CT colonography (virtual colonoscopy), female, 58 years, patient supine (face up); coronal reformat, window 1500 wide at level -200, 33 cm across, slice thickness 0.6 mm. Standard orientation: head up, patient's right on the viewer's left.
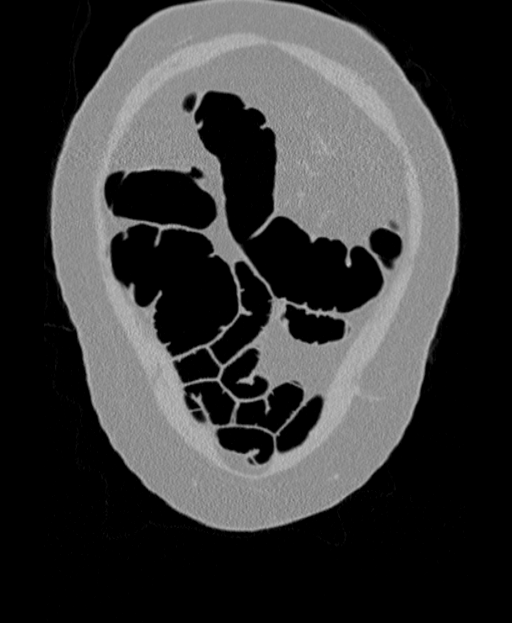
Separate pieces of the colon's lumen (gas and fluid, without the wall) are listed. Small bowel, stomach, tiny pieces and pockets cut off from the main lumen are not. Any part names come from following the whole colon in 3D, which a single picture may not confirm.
Positions are pixels; a box gives two corners and an outline is an SVG path.
The open lumen of the colon shows in 4 places.
| Part | Side | Place | Width | Content |
| --- | --- | --- | --- | --- |
| colonic loop | on the patient's right | x1=105 y1=168 x2=215 y2=228 | 3.4 cm | filled with gas |
| colonic loop | on the patient's right | outline M139 225L157 228L154 247L168 229L202 234L211 244L212 251L207 256L216 255L228 266L235 285L237 310L209 341L172 354L167 347L171 342H162L155 327L156 305L162 290L148 304L140 305L135 298V284L126 285L116 277L111 252L113 238L121 233L125 241L129 228Z | 4.8 cm | filled with gas |
| colonic loop | near the midline | outline M212 91L234 95L244 110L260 112L264 121L259 129L269 128L274 137L272 210L248 238L259 236L275 218L284 217L307 234L310 243L326 238L343 244L347 268L352 265L351 250L363 248L380 271L382 282L375 295L351 310L339 311L335 305L326 310L312 309L307 301L300 304L274 293L230 230L220 159L208 150L198 131L204 121H196V112L204 96Z | 3.9 cm | gas only |
| colonic loop | on the patient's left | x1=370 y1=228 x2=400 y2=265 | 1.6 cm | gas-filled, no fluid |